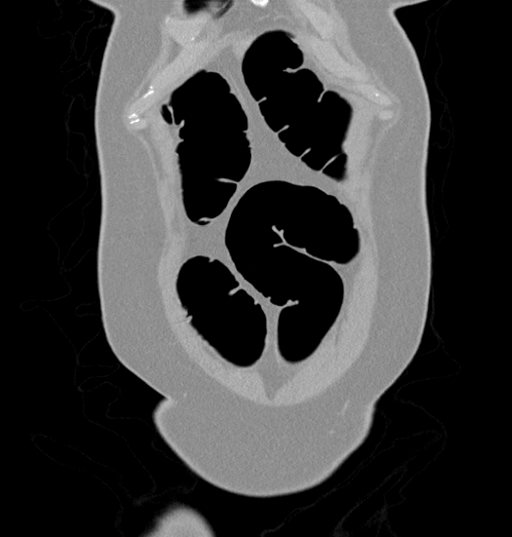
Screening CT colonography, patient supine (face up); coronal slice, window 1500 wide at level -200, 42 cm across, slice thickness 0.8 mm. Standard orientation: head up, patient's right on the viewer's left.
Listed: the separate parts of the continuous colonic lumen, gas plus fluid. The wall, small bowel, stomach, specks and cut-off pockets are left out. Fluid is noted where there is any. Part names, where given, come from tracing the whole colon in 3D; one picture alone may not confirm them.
Positions are pixels; a box gives two corners and an outline is an SVG path.
Colon lumen: 5 pieces.
| Part | Side | Place | Width |
| --- | --- | --- | --- |
| transverse colon | on the patient's right | x1=163 y1=105 x2=171 y2=123 | 0.6 cm |
| transverse colon | on the patient's right | x1=170 y1=70 x2=250 y2=224 | 5.1 cm |
| cecum | on the patient's right | outline M196 256L207 257L209 263L217 260L227 268L238 284L228 295L242 289L254 305L260 306L265 334L260 355L252 363L231 362L192 324L193 316L188 315L181 301L177 283L183 265Z | 4.8 cm |
| sigmoid colon | on the patient's left | outline M268 181L310 186L334 197L349 212L357 234L355 253L347 261L338 262L288 243L283 228L279 230L275 224L270 227L281 240L273 248L285 246L327 264L342 284L341 303L333 322L315 348L296 361L282 355L278 326L282 310L297 305L299 300L289 298L281 305L273 303L270 295L265 296L237 269L225 240L231 214L240 199L253 186Z | 4.7 cm |
| transverse colon near the splenic flexure | on the patient's left | outline M273 31L284 32L302 57L298 66L282 70L311 71L322 86L317 102L326 92H333L350 108L340 143L345 155L341 177L323 172L338 154L317 170L302 160L310 147L299 155L292 153L279 137L290 126L285 124L274 131L259 105L267 97L257 100L245 82L242 65L247 51L259 37Z | 4.1 cm |